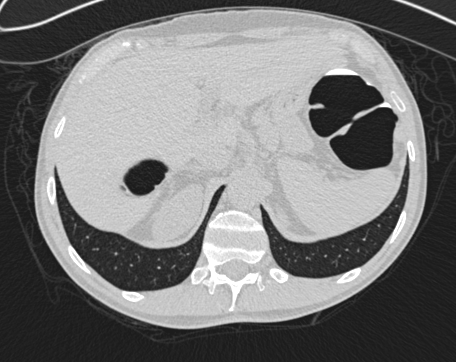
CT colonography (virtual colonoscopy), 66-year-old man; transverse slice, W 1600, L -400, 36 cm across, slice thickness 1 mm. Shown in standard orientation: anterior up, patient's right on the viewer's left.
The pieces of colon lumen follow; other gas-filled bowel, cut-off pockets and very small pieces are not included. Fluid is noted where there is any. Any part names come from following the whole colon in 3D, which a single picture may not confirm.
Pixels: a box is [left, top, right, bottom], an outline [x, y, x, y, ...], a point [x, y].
The fluid lies against the anterior wall of the bowel, so the patient is prone.
The slice lies about 14 cm above the top of the iliac crests. Colon lumen: 2 pieces.
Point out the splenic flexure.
On the patient's left, [309, 69, 397, 169], 3.7 cm wide, about 5% fluid, contrast-tagged, about 990 HU, up to 6 mm deep, fluid at [325, 69, 356, 76] and [380, 103, 390, 108].
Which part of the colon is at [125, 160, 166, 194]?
Hepatic flexure, 2.2 cm wide.